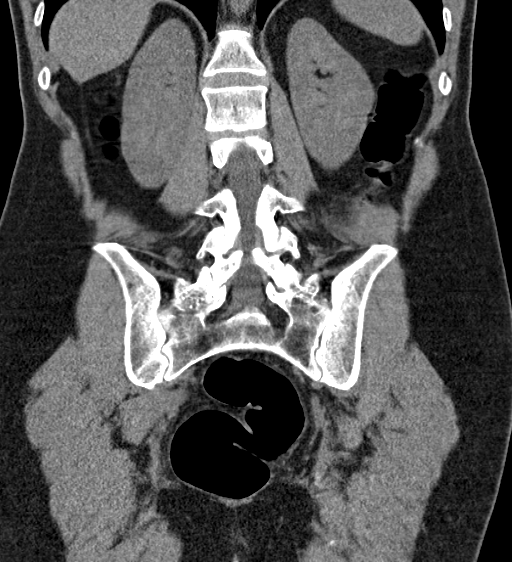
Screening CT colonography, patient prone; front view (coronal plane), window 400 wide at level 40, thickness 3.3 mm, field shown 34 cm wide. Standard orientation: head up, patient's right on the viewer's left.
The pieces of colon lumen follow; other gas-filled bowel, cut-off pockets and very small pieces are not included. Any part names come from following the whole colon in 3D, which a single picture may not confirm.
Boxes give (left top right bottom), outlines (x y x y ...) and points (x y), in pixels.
The open lumen of the colon shows in 2 places.
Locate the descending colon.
On the patient's left, outline (393 77 416 84 414 89 420 95 419 105 412 123 402 134 397 155 394 158 371 160 362 149 362 141 371 124 381 123 375 118 380 113 380 91 384 86 394 84 391 81), 2.5 cm wide, gas only.
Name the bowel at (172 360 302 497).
Rectum near the sigmoid colon, 4.0 cm wide, gas only.